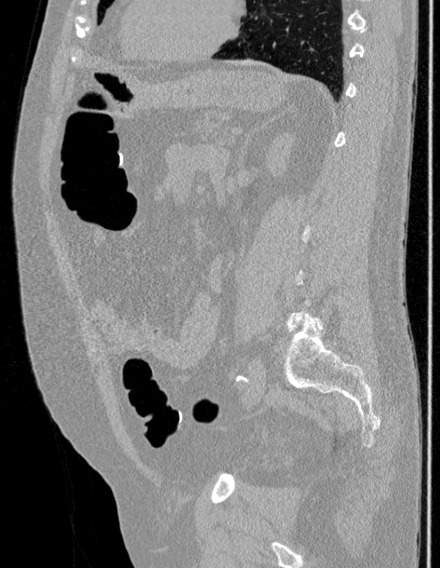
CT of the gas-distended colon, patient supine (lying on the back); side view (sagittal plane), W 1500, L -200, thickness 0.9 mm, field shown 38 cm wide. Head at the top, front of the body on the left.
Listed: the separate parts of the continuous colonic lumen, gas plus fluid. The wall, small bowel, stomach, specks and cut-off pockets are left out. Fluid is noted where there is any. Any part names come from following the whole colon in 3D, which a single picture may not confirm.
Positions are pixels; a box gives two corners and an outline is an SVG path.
The plane lies 4 cm left of the midline. Colon lumen: 4 pieces.
1. Colonic loop: x1=61 y1=113 x2=136 y2=229; 5.1 cm wide; gas, with bright residue at its wall.
2. Colonic loop: x1=79 y1=94 x2=105 y2=108; 1.2 cm wide.
3. Colonic loop: outline M130 359H139L147 363L151 372L149 379L155 382L165 396V405L181 413L180 423L176 424L175 429L159 446L152 445L146 436L148 426L145 425L153 418V413L143 416L138 413L129 398L131 389L124 384L123 370Z; 2.6 cm wide.
4. Colonic loop: x1=193 y1=399 x2=217 y2=421; 1.8 cm wide.